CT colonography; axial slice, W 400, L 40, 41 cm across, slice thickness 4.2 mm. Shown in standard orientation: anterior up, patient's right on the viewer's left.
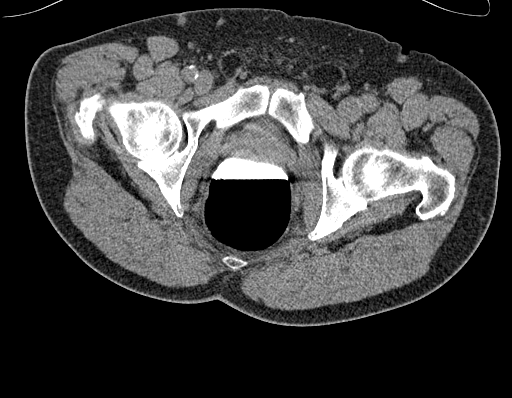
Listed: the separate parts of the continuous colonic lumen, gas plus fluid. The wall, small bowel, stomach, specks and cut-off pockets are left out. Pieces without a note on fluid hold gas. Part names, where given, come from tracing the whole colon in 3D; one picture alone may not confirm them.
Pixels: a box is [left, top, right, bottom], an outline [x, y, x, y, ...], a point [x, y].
Position: prone, as the fluid layers on the front side.
The slice lies about 16 cm below the iliac crests. The open lumen of the colon shows in one place.
1. Rectum, near the midline: [206, 158, 288, 248]; 6.3 cm wide; 20% of it is fluid, tagged (850 HU), up to 19 mm deep, fluid at [214, 158, 286, 181].
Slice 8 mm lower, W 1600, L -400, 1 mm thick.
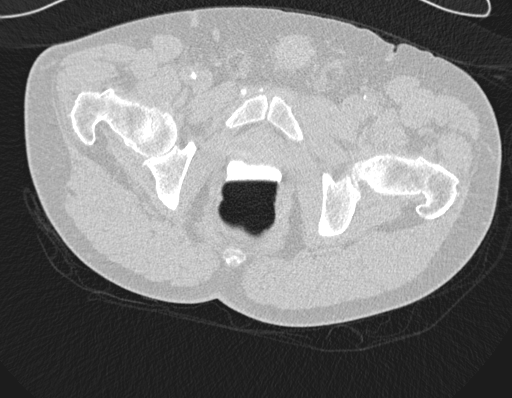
One piece of colon lumen.
1. Rectum, near the midline: [220, 160, 278, 233]; 4.0 cm wide; fluid fills about 30%, tagged (880 HU), up to 18 mm deep, fluid at [227, 160, 278, 182].